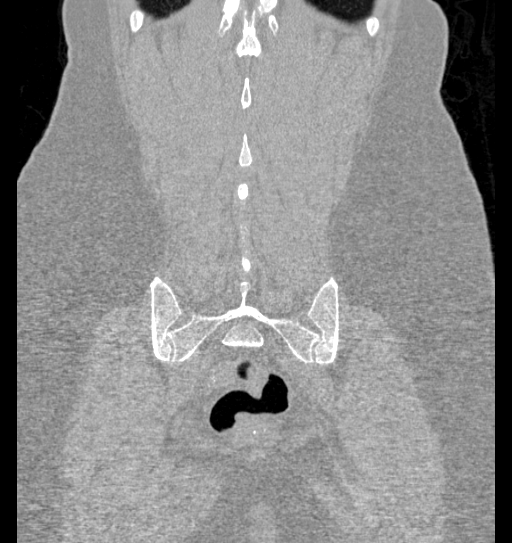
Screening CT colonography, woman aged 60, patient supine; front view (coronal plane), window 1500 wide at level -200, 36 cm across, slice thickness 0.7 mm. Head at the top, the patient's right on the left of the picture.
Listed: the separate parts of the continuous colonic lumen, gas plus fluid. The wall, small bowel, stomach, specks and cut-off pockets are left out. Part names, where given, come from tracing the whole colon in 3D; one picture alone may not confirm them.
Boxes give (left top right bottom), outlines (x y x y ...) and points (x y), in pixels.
Colon lumen: 2 pieces.
Rectum near the sigmoid colon, near the midline, at outline (270 375 281 379 286 387 287 405 283 410 276 412 239 410 233 414 234 421 230 426 218 430 212 425 210 420 212 410 222 397 231 392 243 392 258 401 262 397 263 389 268 383): 1.7 cm wide, gas-filled, no fluid. Rectum, near the midline, at outline (254 420 263 420 269 423 274 427 274 434 260 437 244 438 227 438 221 435 223 433 239 433 241 430 245 429 252 430 256 427 256 422): 1.1 cm wide, fluid-filled, almost no gas, untagged (70 HU).